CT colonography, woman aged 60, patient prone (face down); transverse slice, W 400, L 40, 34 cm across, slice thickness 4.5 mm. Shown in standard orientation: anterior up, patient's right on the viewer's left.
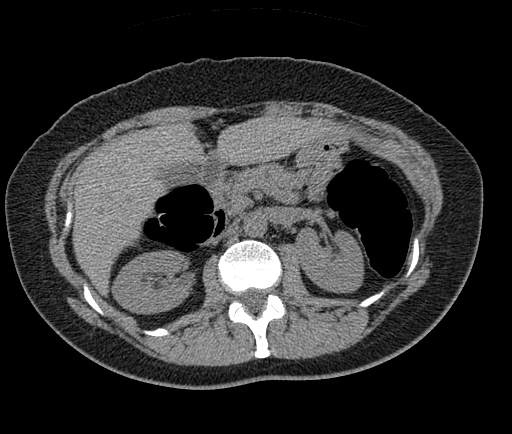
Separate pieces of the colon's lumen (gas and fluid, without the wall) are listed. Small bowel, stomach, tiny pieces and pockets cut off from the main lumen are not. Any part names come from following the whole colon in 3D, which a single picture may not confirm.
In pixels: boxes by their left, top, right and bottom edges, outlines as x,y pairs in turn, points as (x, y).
Level: about 9 cm above the iliac crests. Colon lumen: 2 pieces.
1. Hepatic flexure, on the patient's right: outline (192,186,203,190,210,200,210,211,200,214,202,217,210,217,211,220,207,237,201,241,192,241,192,246,185,248,152,235,148,228,154,221,160,231,162,228,168,228,161,219,162,216,168,215,166,210,160,209,163,202,177,191); 2.4 cm wide; filled with gas.
2. Left colic (splenic) flexure, on the patient's left: outline (356,163,365,165,362,172,373,167,383,171,386,177,381,184,392,182,406,203,403,210,410,221,406,250,392,275,383,275,372,265,359,226,348,225,340,215,342,209,329,203,329,194,336,188,335,180); 3.4 cm wide; no fluid.